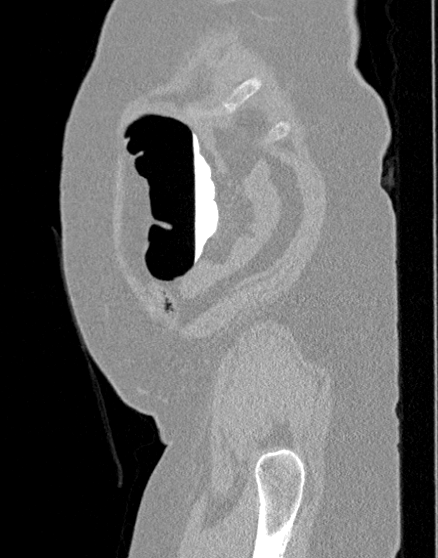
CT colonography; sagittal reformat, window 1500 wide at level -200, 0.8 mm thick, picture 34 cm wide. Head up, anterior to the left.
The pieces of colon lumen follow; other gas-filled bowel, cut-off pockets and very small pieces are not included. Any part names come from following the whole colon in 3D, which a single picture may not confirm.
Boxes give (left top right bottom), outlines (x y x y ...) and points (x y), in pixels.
Position: supine (lying on the back), as the fluid layers on the back side.
The plane lies 16 cm left of the midline. One piece of colon lumen.
1. Transverse colon: outline (150 115 176 120 196 136 198 153 210 168 214 186 216 228 202 246 198 263 171 280 159 279 151 273 146 253 151 226 170 230 173 225 153 216 148 179 139 173 135 163 144 151 129 152 130 136 125 136 130 125); 5.0 cm wide; 20% of it is fluid, tagged bright, near 1180 HU, up to 20 mm deep, fluid at (192 136 217 263).